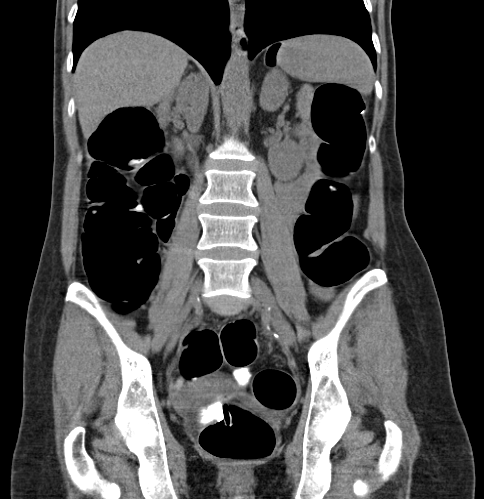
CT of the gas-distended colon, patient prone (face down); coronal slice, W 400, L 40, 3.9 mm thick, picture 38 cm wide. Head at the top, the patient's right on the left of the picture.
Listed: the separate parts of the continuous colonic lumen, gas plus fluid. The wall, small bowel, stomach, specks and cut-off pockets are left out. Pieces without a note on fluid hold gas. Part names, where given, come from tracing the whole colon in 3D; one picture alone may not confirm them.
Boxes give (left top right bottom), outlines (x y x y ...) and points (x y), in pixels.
The open lumen of the colon shows in 11 places.
1. Stretch from the ascending colon to the cecum, on the patient's right: (83 162 158 301); 4.0 cm wide.
2. Hepatic flexure, on the patient's right: outline (138 109 147 111 153 117 162 137 160 146 144 157 129 158 124 163 124 168 112 163 112 157 101 147 98 157 95 157 90 151 89 140 103 121 119 110 128 110 132 115 137 115); 3.5 cm wide.
3. Transverse colon running into the hepatic flexure, on the patient's right: (137 155 171 183); 1.7 cm wide.
4. Transverse colon near the hepatic flexure, on the patient's right: (145 183 174 216); 2.2 cm wide.
5. Sigmoid colon, near the midline: (182 330 221 375); 2.5 cm wide.
6. Rectum, near the midline: (200 406 273 457); 3.0 cm wide; 10% of it is fluid, contrast-tagged, about 960 HU, fluid at (203 406 223 420).
7. Sigmoid colon, near the midline: (222 322 255 365); 2.2 cm wide.
8. Sigmoid colon, on the patient's left: (254 371 294 408); 2.7 cm wide.
9. Descending colon, on the patient's left: outline (323 181 329 182 330 192 336 193 340 186 347 192 351 203 349 222 343 232 301 254 296 246 295 227 301 216 314 215 306 206 315 186); 2.9 cm wide.
10. Descending colon, on the patient's left: outline (347 239 353 239 361 244 367 255 365 264 349 278 336 284 325 285 313 279 305 271 304 259 315 259 331 245 339 246); 2.8 cm wide.
11. Splenic flexure running into the transverse colon, on the patient's left: (312 84 364 169); 3.5 cm wide.